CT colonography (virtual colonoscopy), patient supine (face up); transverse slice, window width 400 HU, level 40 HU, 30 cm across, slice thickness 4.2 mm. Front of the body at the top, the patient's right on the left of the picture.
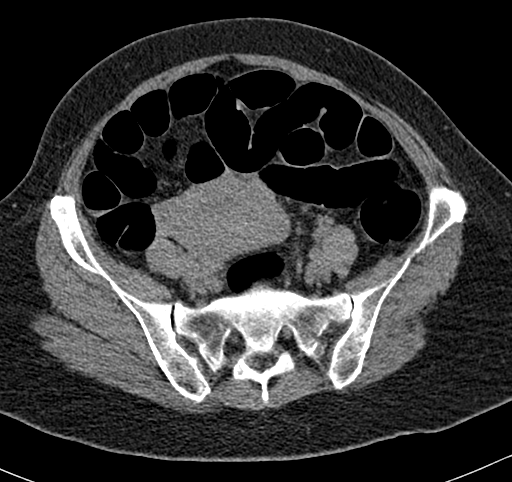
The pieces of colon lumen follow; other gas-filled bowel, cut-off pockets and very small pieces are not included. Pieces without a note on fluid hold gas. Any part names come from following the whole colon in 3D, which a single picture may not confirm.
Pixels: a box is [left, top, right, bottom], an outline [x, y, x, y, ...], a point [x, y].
The slice lies about 5 cm below the top of the iliac crests. Colon lumen: 2 pieces.
| Part | Side | Place | Width |
| --- | --- | --- | --- |
| sigmoid colon near the rectum | near the midline | outline [269, 255, 275, 257, 279, 262, 278, 268, 275, 271, 254, 273, 239, 285, 234, 285, 231, 282, 231, 271, 241, 262, 261, 256, 266, 257] | 1.1 cm |
| sigmoid colon near the descending colon | on the patient's left | outline [389, 187, 396, 189, 381, 196, 374, 203, 379, 207, 387, 208, 404, 193, 409, 193, 417, 202, 417, 217, 410, 229, 401, 236, 388, 236, 385, 240, 378, 240, 365, 228, 362, 211, 378, 193] | 1.9 cm |